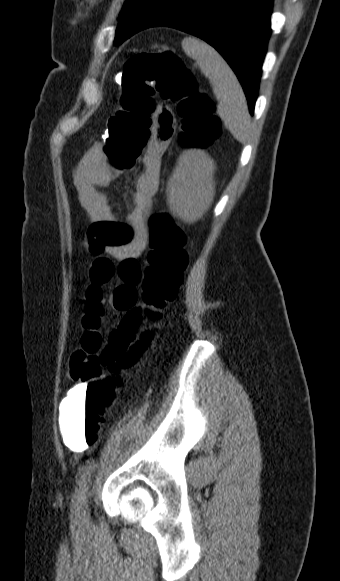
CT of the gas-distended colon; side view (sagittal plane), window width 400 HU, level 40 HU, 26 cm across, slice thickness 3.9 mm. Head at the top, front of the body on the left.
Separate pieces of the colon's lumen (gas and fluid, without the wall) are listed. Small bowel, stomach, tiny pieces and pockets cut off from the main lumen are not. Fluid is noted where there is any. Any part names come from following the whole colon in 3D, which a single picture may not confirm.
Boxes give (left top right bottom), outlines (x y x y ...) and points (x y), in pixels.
Position: prone (face down), as the fluid layers on the front side.
The plane lies 8 cm left of the midline. The open lumen of the colon shows in 5 places.
1. Sigmoid colon near the descending colon: (60 384 108 445); 2.7 cm wide; 65% of it is fluid, tagged (1190 HU), up to 22 mm deep, fluid at (60 384 88 445).
2. Transverse colon near the splenic flexure: (106 112 149 166); 2.6 cm wide; gas, with bright residue at its wall.
3. Splenic flexure: outline (142 54 172 55 189 75 193 89 180 96 164 97 157 88 157 79 146 77 142 83 150 88 152 93 144 92 140 95 150 100 152 108 146 113 126 107 122 102 125 92 125 65); 2.4 cm wide; gas-filled; some tagged residue lies along the wall.
4. Descending colon: (146 216 187 304); 2.5 cm wide.
5. Descending colon near the splenic flexure: (180 96 218 142); 2.1 cm wide.